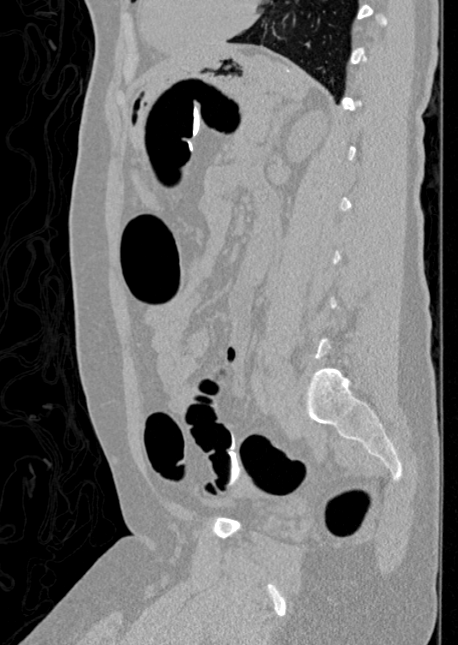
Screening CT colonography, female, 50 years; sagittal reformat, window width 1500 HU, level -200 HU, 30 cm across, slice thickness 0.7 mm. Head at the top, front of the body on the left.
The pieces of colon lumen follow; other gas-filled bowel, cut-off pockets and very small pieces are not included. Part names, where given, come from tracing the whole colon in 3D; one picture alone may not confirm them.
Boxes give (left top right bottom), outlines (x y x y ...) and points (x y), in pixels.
Patient supine (lying on the back): fluid settles along the posterior wall.
The plane lies 3 cm left of the midline. Colon lumen: 7 pieces.
| Part | Place | Width | Content |
| --- | --- | --- | --- |
| transverse colon | (121 215 179 303) | 3.8 cm | filled with gas |
| sigmoid colon | (145 413 183 479) | 2.5 cm | gas only |
| splenic flexure running into the transverse colon | outline (188 79 201 80 234 102 239 119 234 130 217 130 205 122 201 103 193 99 192 105 198 112 196 136 180 138 187 143 189 158 179 167 177 182 167 185 158 178 148 154 147 120 159 97) | 3.0 cm | under 5% fluid, tagged bright, near 1510 HU, up to 5 mm deep, fluid at (192 106 198 136) |
| sigmoid colon | outline (201 404 211 408 216 417 214 422 221 424 230 435 230 445 225 451 235 454 238 473 232 483 225 482 224 489 220 489 216 483 219 477 209 458 216 450 211 448 204 451 191 433 194 425 186 421 189 407) | 1.9 cm | fluid fills about 10%, tagged (770 HU), up to 8 mm deep, fluid at (227 452 238 483) |
| sigmoid colon | (200 380 217 394) | 0.9 cm | gas only |
| sigmoid colon | outline (252 435 264 437 287 459 299 461 303 465 304 476 288 493 273 494 260 488 246 470 240 448 246 438) | 2.6 cm | filled with gas |
| rectum | (326 491 368 536) | 2.4 cm | filled with gas |